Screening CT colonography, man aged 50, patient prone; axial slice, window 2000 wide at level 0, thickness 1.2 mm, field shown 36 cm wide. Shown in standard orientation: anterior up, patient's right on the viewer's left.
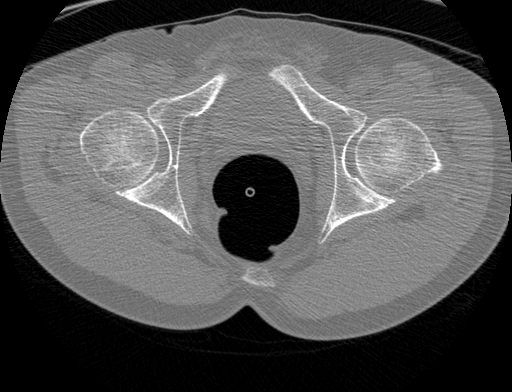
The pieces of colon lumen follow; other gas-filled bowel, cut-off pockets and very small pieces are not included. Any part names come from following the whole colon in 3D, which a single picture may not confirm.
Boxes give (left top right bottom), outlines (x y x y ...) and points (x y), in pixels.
Height: about 16 cm below the top of the iliac crests. Colon lumen: one piece.
1. Rectum, near the midline: (213 151 298 260); 5.1 cm wide; no fluid.